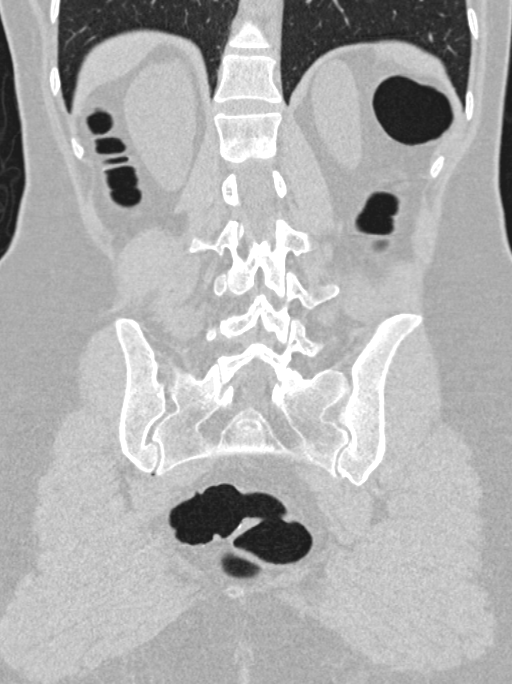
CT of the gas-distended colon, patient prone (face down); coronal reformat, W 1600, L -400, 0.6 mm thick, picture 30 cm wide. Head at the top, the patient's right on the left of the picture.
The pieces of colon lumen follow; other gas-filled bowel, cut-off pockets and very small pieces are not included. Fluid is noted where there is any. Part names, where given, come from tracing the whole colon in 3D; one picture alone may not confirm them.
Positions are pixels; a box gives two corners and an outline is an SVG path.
7 separate pieces of colon lumen.
1. Right colic (hepatic) flexure, on the patient's right: x1=88 y1=112 x2=110 y2=133; 1.2 cm wide.
2. Ascending colon near the right colic (hepatic) flexure, on the patient's right: x1=97 y1=138 x2=124 y2=152; 0.9 cm wide.
3. Ascending colon near the right colic (hepatic) flexure, on the patient's right: x1=107 y1=167 x2=139 y2=205; 1.5 cm wide.
4. Sigmoid colon near the rectum, across the midline: outline M220 485L232 486L242 496L266 494L279 502L284 509L279 518L288 524H300L310 537L304 555L275 563L245 546L235 545V539L264 521L263 516L256 515L243 516L224 537L213 533L210 540L195 544L180 540L171 525L173 509L209 487Z; 2.7 cm wide.
5. Rectum, near the midline: x1=225 y1=558 x2=253 y2=575; 0.9 cm wide.
6. Descending colon, on the patient's left: x1=357 y1=194 x2=396 y2=234; 1.6 cm wide.
7. Descending colon, on the patient's left: x1=373 y1=76 x2=451 y2=144; 3.5 cm wide.